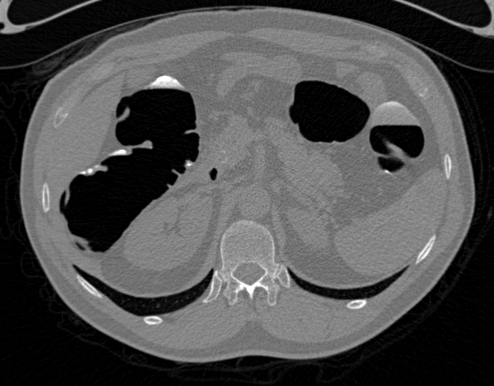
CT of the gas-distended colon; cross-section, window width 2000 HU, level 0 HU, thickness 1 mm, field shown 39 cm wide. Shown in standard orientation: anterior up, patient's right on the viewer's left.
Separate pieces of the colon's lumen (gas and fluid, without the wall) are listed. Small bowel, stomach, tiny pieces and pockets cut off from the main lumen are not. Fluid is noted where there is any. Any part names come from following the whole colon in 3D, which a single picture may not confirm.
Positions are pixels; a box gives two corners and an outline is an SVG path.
Patient prone: fluid settles along the front wall.
Height: about 15 cm above the top of the iliac crests. The open lumen of the colon shows in 4 places.
1. Transverse colon running into the right colic (hepatic) flexure, on the patient's right: outline M161 76L173 77L178 90L190 95L195 127L183 133L197 134L196 157L184 160L183 172L171 168L177 176L173 183L167 182L108 248L93 250L90 240L71 232L60 208L62 195L66 206L71 182L78 175L92 176L84 171L93 167L106 172L101 163L114 152L128 156L133 149L153 148L149 139L121 143L116 127L131 110L127 105L117 116V108L122 98L152 90L147 85Z; 5.1 cm wide; fluid fills about 5%, tagged bright, near 780 HU, up to 11 mm deep, fluid at x1=147 y1=76 x2=181 y2=89, x1=114 y1=150 x2=125 y2=155 and x1=84 y1=167 x2=99 y2=173.
2. Transverse colon, on the patient's left: x1=290 y1=81 x2=369 y2=141; 4.4 cm wide.
3. Descending colon, on the patient's left: x1=370 y1=101 x2=423 y2=156; 3.0 cm wide; about 40% fluid, about 180 HU, up to 20 mm deep, fluid at x1=372 y1=101 x2=418 y2=125.
4. Descending colon, on the patient's left: x1=379 y1=158 x2=402 y2=170; 0.8 cm wide.